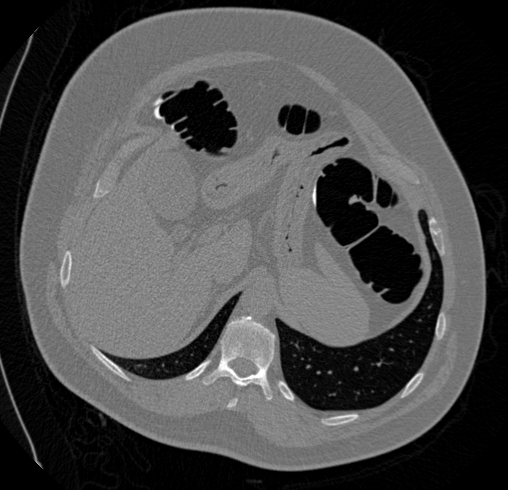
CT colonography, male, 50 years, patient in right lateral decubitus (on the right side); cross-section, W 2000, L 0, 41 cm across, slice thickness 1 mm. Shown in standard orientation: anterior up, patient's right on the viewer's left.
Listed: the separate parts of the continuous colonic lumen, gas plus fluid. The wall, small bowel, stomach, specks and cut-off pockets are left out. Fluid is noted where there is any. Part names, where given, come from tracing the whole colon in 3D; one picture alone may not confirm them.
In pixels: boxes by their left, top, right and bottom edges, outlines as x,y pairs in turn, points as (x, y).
Height: about 17 cm above the top of the iliac crests. 5 separate pieces of colon lumen.
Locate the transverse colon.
On the patient's right, outline (198,81,208,85,207,91,217,89,220,92,222,97,212,105,225,101,225,110,232,114,236,122,235,126,228,128,236,131,233,144,230,147,222,146,217,154,204,147,199,150,192,148,186,142,192,135,181,137,181,133,188,128,177,131,175,125,186,119,187,115,167,123,165,116,160,113,163,103,182,90,192,88), 3.2 cm wide; on the patient's left, (l=278, t=105, r=319, b=134), 1.5 cm wide; splenic flexure running into the transverse colon, on the patient's left, (l=317, t=158, r=377, b=245), 2.9 cm wide, gas-filled; some tagged residue lies along the wall; on the patient's left, (l=377, t=179, r=397, b=206), 1.3 cm wide.
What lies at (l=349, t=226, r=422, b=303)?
Descending colon running into the splenic flexure, 4.2 cm wide.